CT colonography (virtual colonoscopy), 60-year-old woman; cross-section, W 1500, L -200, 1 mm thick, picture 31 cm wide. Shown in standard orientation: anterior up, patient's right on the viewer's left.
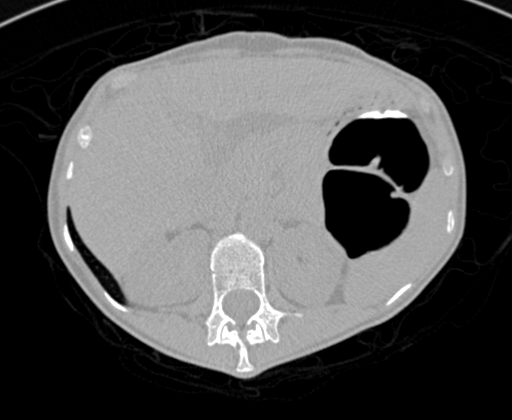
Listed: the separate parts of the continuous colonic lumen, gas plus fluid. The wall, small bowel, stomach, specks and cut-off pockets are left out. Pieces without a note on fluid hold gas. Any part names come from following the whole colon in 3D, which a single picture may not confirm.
In pixels: boxes by their left, top, right and bottom edges, outlines as x,y pairs in turn, points as (x, y).
The fluid lies against the front wall of the bowel, so the patient is prone (face down).
Height: about 12 cm above the iliac crests. Colon lumen: 2 pieces.
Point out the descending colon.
On the patient's left, (l=323, t=170, r=408, b=257), 4.1 cm wide.
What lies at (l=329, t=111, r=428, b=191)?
Splenic flexure running into the transverse colon, 2.8 cm wide, fluid fills about 5%, contrast-tagged, about 990 HU, up to 5 mm deep, fluid at (l=358, t=111, r=406, b=119).